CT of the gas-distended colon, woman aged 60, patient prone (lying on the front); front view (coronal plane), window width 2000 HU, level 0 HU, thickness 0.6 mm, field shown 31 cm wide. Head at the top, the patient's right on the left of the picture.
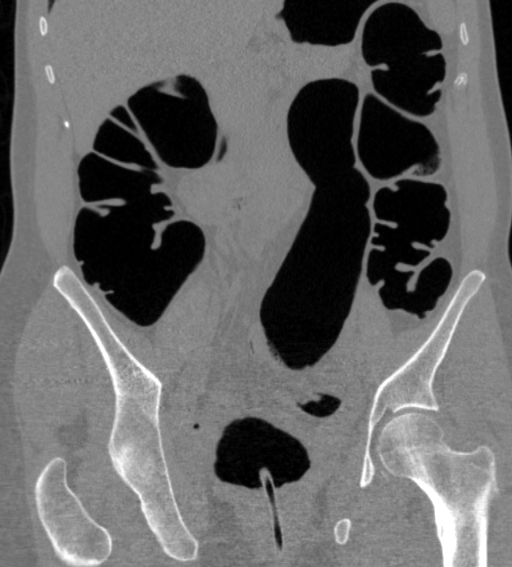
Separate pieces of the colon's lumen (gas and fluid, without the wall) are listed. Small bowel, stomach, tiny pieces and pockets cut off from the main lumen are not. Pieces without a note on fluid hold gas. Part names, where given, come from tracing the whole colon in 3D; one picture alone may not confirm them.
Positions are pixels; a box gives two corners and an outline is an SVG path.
The open lumen of the colon shows in 9 places.
1. Ascending colon near the cecum, on the patient's right: outline M90 153L130 171L147 169L154 173L158 180L149 184V192L167 197L169 204L162 208L172 214L151 224L149 247L153 251L161 246L168 225L178 221L195 225L202 235L200 258L155 321L147 325L134 321L113 305L106 297L114 293L112 289H101L97 280L88 282L82 267L85 261L76 256L75 228L82 209L104 217L111 211L108 207L127 203L121 196L83 198L79 167Z; 4.0 cm wide.
2. Right colic (hepatic) flexure running into the ascending colon, on the patient's right: outline M108 120L135 137L143 145L154 167L149 168L136 162H126L96 150L94 147L96 137L102 125Z; 1.8 cm wide.
3. Right colic (hepatic) flexure, on the patient's right: x1=112 y1=107 x2=133 y2=127; 0.7 cm wide.
4. Right colic (hepatic) flexure, on the patient's right: x1=129 y1=76 x2=215 y2=167; 3.8 cm wide.
5. Rectum, near the midline: x1=216 y1=419 x2=308 y2=487; 3.0 cm wide.
6. Sigmoid colon near the rectum, on the patient's left: outline M333 79L353 84L357 91L349 143L352 167L367 185L368 195L363 204L369 230L349 309L334 341L316 361L295 367L286 363L268 338L261 310L309 214L317 187L291 146L289 112L306 85Z; 4.9 cm wide.
7. Sigmoid colon, on the patient's left: outline M368 96L427 129L436 145L428 162L412 163L397 174L383 178L371 174L358 147L363 105Z; 3.5 cm wide.
8. Splenic flexure running into the transverse colon, on the patient's left: x1=363 y1=4 x2=444 y2=114; 3.5 cm wide.
9. Sigmoid colon near the descending colon, on the patient's left: x1=368 y1=180 x2=450 y2=317; 3.0 cm wide.